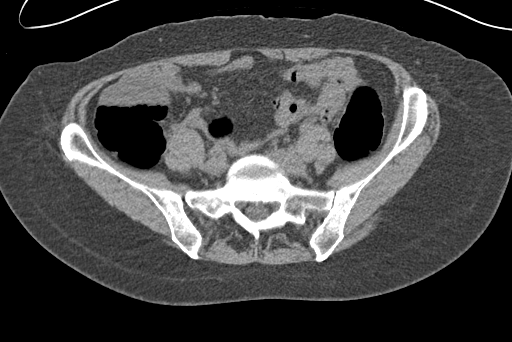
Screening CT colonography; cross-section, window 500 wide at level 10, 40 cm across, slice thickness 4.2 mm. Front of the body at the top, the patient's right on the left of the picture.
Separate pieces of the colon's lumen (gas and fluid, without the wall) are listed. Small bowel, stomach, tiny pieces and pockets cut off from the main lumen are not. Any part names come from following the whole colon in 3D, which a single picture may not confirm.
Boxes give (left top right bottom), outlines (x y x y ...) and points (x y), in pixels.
Patient prone (lying on the front): fluid settles along the front wall.
Level: about 4 cm below the iliac crests. Colon lumen: 2 pieces.
Cecum, on the patient's right, at (96 74 165 165): 4.3 cm wide, 35% of it is fluid, untagged (30 HU), up to 28 mm deep, fluid at (98 74 165 109). Junction of the sigmoid and descending colon, on the patient's left, at outline (362 81 369 81 372 84 370 90 379 104 379 109 376 111 382 119 381 133 374 148 369 146 364 154 344 157 336 148 335 132 341 129 342 119 359 91 358 85): 3.1 cm wide, a trace of fluid.